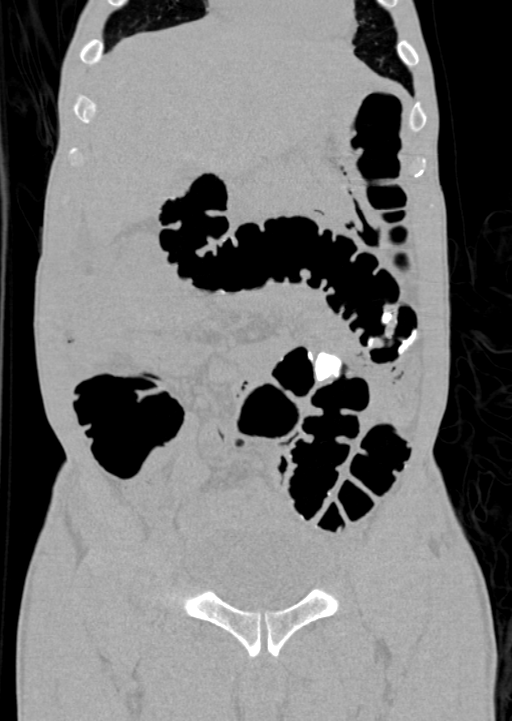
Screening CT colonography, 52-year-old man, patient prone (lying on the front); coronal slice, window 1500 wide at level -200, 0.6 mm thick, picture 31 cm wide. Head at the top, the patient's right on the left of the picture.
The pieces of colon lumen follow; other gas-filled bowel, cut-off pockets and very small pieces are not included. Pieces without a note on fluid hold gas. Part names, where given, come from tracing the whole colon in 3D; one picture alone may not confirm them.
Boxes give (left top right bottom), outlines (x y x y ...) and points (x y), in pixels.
Colon lumen: 12 pieces.
Cecum, on the patient's right, at outline (105 374 145 379 154 385 133 390 137 403 146 396 167 392 183 412 174 436 164 445 153 446 135 474 128 477 107 474 91 449 94 438 86 433 91 428 79 423 74 407 80 397 75 393 76 387): 3.9 cm wide, almost all gas. Transverse colon running into the right colic (hepatic) flexure, across the midline, at outline (210 173 224 185 225 209 203 212 224 216 227 228 218 238 206 235 196 256 215 257 228 239 237 248 235 235 244 224 264 232 270 219 309 219 319 236 328 229 332 243 337 236 352 241 350 262 371 254 377 261 371 274 388 272 398 295 381 306 382 333 395 334 399 309 408 306 415 314 409 334 416 334 414 341 403 350 399 345 392 360 373 360 372 349 386 342 376 338 363 345 365 330 350 326 358 314 344 318 343 303 334 311 327 300 334 287 324 290 326 278 310 286 307 268 298 271 297 282 287 275 282 281 268 277 260 286 235 291 198 287 182 277 160 242 163 229 177 231 182 220 163 225 162 207): 3.3 cm wide, a little fluid, contrast-tagged, about 820 HU, fluid at (398 334 416 350). Sigmoid colon, near the midline, at (238 385 297 437): 2.9 cm wide. Sigmoid colon, on the patient's left, at (273 346 313 395): 2.1 cm wide, fluid fills about 5%, tagged bright, near 300 HU, fluid at (301 346 313 359). Sigmoid colon, on the patient's left, at outline (327 355 340 361 343 371 339 378 343 374 346 379 363 379 368 398 361 410 339 408 340 415 356 417 358 432 354 437 337 434 333 438 339 445 347 445 348 451 334 467 334 483 307 519 295 506 290 492 290 480 298 467 292 450 299 439 313 442 314 435 303 429 304 420 322 416 324 409 313 404 312 398 317 390 339 378 329 376 320 382 317 377 316 361): 2.4 cm wide, about 10% fluid, tagged bright, near 1230 HU, fluid at (316 355 343 382). Sigmoid colon, on the patient's left, at (318 502 343 531): 1.1 cm wide. Sigmoid colon, on the patient's left, at outline (346 480 351 482 356 488 367 495 372 502 372 505 369 509 356 519 351 519 349 517 339 498 340 490): 1.6 cm wide. Left colic (splenic) flexure running into the transverse colon, on the patient's left, at (351 94 400 180): 2.7 cm wide. Sigmoid colon near the descending colon, on the patient's left, at outline (378 425 391 426 392 432 405 441 406 448 410 450 407 459 402 462 402 468 392 469 394 480 381 494 373 492 351 472 355 456 368 455 361 443 370 430): 2.3 cm wide. Transverse colon near the left colic (splenic) flexure, on the patient's left, at (367 185 405 208): 1.4 cm wide. Transverse colon, on the patient's left, at (384 211 404 222): 0.6 cm wide. Transverse colon, on the patient's left, at (391 227 405 242): 0.9 cm wide.